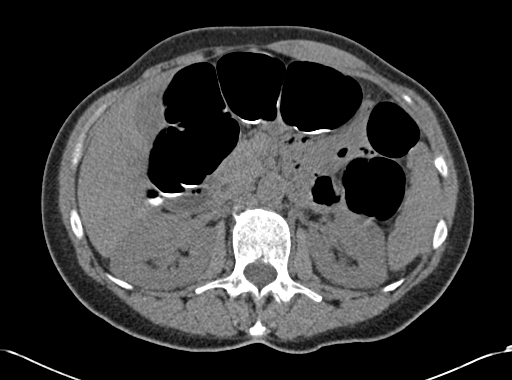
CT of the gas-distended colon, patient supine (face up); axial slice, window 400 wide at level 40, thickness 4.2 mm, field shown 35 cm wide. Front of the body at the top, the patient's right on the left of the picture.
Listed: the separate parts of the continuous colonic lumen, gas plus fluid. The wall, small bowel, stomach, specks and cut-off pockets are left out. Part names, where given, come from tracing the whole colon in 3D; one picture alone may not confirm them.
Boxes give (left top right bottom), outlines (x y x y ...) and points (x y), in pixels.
Level: about 9 cm above the iliac crests. The open lumen of the colon shows in 5 places.
Right colic (hepatic) flexure running into the ascending colon, on the patient's right, at outline (197 64 213 69 223 104 218 111 222 115 227 113 226 119 236 123 236 140 215 167 202 173 196 183 186 183 161 169 180 188 179 194 166 196 151 176 153 168 157 168 153 165 153 150 160 135 169 134 169 128 182 133 187 127 182 125 182 119 167 120 166 111 172 102 165 95 177 74): 3.3 cm wide, under 5% fluid, contrast-tagged, about 470 HU, up to 5 mm deep, fluid at (160 190 180 196). Transverse colon, near the midline, at (218 53 283 119): 3.8 cm wide, gas, with bright residue at its wall. Transverse colon, on the patient's left, at (281 63 360 133): 4.5 cm wide, under 5% fluid, contrast-tagged, about 370 HU, up to 4 mm deep, fluid at (310 128 331 133). Descending colon, on the patient's left, at (346 158 403 216): 2.8 cm wide, no fluid. Transverse colon near the splenic flexure, on the patient's left, at (368 103 418 156): 3.1 cm wide, filled with gas.
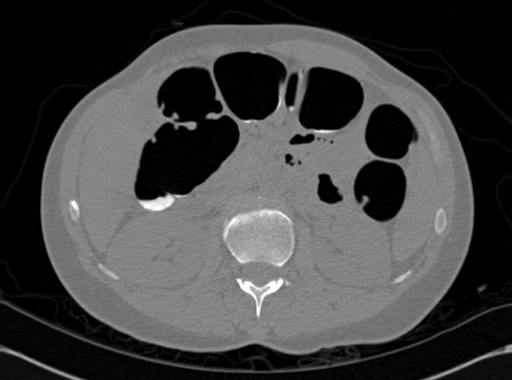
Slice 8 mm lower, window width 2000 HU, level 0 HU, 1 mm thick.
Colon lumen: 6 pieces.
Right colic (hepatic) flexure running into the ascending colon, on the patient's right, at outline (189 68 207 71 213 98 221 106 219 112 209 111 204 118 230 118 237 127 237 142 217 168 184 197 162 210 151 211 138 202 135 190 141 157 146 143 156 142 155 134 164 124 170 123 175 130 180 126 189 131 197 128 195 120 178 121 176 111 165 115 165 103 158 103 164 82 176 71): 4.1 cm wide, 5% of it is fluid, tagged (810 HU), up to 14 mm deep, fluid at (138 192 185 211). Transverse colon, near the midline, at (214 52 285 119): 4.0 cm wide, gas, with bright residue at its wall. Transverse colon, near the midline, at (286 74 297 105): 0.6 cm wide, no fluid. Transverse colon, on the patient's left, at (300 68 362 133): 3.7 cm wide, fluid fills about 5%, tagged (460 HU), up to 4 mm deep, fluid at (312 128 335 133). Descending colon, on the patient's left, at (355 161 405 220): 2.8 cm wide, gas-filled, no fluid. Transverse colon near the splenic flexure, on the patient's left, at (366 105 416 158): 3.1 cm wide, no fluid.
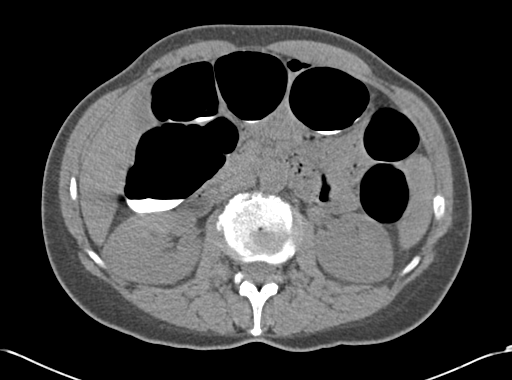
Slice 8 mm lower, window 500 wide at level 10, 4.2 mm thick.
The open lumen of the colon shows in 6 places.
Right colic (hepatic) flexure running into the ascending colon, on the patient's right, at outline (217 119 234 127 236 141 230 151 220 151 224 160 211 176 169 209 141 213 132 209 126 186 142 137 154 129 165 137 167 124 203 128): 4.4 cm wide, 10% of it is fluid, tagged bright, near 770 HU, up to 12 mm deep, fluid at (127 196 183 213). Right colic (hepatic) flexure, on the patient's right, at (152 63 216 119): 3.3 cm wide, filled with gas. Transverse colon, near the midline, at (215 52 284 119): 4.1 cm wide, gas only. Transverse colon, on the patient's left, at (290 68 367 134): 4.2 cm wide, a little fluid, tagged bright, near 580 HU, up to 4 mm deep, fluid at (318 129 339 134). Descending colon, on the patient's left, at (361 165 406 220): 3.1 cm wide, gas-filled, no fluid. Transverse colon near the splenic flexure, on the patient's left, at (365 114 417 160): 3.0 cm wide, gas only.